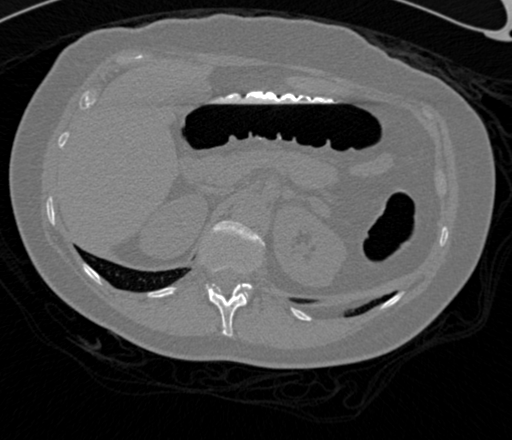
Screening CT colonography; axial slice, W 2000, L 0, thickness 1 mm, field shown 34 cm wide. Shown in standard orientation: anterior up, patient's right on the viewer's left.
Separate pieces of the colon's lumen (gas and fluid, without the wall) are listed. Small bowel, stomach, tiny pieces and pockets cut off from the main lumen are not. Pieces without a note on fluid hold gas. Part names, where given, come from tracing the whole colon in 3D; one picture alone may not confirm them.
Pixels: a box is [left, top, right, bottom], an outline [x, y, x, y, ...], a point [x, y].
Position: prone, as the fluid layers on the anterior side.
The slice lies about 14 cm above the top of the iliac crests. 2 separate pieces of colon lumen.
1. Transverse colon near the hepatic flexure, on the patient's left: [183, 91, 380, 150]; 3.0 cm wide; fluid fills about 15%, tagged (640 HU), up to 10 mm deep, fluid at [206, 91, 339, 105].
2. Splenic flexure, on the patient's left: outline [397, 193, 406, 195, 413, 204, 413, 222, 410, 233, 384, 258, 371, 259, 366, 255, 364, 242, 369, 238, 371, 228, 383, 215, 389, 199]; 2.2 cm wide.